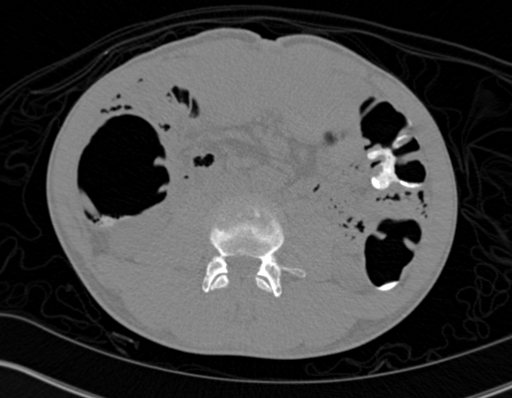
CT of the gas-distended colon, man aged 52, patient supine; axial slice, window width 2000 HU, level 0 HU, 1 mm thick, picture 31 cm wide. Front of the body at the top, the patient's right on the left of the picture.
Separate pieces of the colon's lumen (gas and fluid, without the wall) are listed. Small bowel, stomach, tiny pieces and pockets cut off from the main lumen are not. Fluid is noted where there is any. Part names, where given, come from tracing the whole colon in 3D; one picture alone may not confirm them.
Boxes give (left top right bottom), outlines (x y x y ...) and points (x y), in pixels.
Height: about 2 cm above the top of the iliac crests. Colon lumen: 5 pieces.
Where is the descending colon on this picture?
On the patient's left, outline (385 220 395 223 414 221 420 234 416 242 407 236 402 238 402 243 412 252 412 256 401 268 398 278 376 285 367 271 365 249 369 236 378 240 383 240 387 236 378 229), 2.3 cm wide, gas, with bright residue at its wall.
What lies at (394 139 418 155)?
Transverse colon, 0.6 cm wide.
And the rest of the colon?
Ascending colon, on the patient's right, (78 115 168 221), 4.5 cm wide, a trace of fluid.
Transverse colon, on the patient's left, outline (383 102 388 103 396 112 400 113 405 123 398 130 390 144 374 143 371 146 373 157 370 158 368 151 371 147 365 147 369 146 372 142 368 137 363 135 361 122 372 109), 2.2 cm wide, gas, with bright residue at its wall.
Transverse colon, on the patient's left, (393 161 424 187), 1.5 cm wide, about 25% fluid, tagged bright, near 720 HU, fluid at (393 176 420 187).